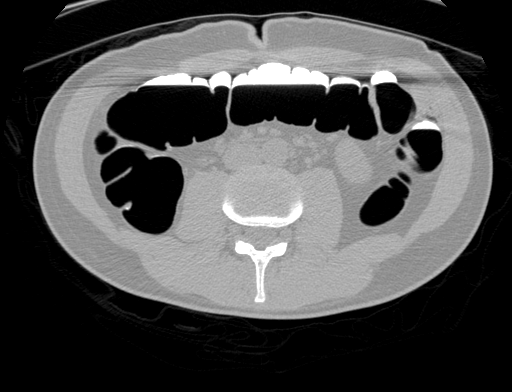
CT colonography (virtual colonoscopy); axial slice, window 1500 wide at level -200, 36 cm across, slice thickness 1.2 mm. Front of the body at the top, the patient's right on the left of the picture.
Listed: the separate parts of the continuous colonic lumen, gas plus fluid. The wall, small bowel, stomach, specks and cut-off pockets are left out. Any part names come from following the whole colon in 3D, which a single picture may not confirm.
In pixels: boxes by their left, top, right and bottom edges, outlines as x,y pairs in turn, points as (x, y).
Position: prone, as the fluid layers on the front side.
Height: about 2 cm above the iliac crests. Colon lumen: 7 pieces.
Cecum near the ascending colon, on the patient's right, at (l=96, t=132, r=115, b=153): 1.1 cm wide, filled with gas. Ascending colon near the cecum, on the patient's right, at (l=101, t=148, r=182, b=233): 3.7 cm wide, gas only. Transverse colon, on the patient's right, at (l=107, t=71, r=229, b=149): 4.7 cm wide, about 15% fluid, tagged bright, near 1020 HU, up to 15 mm deep, fluid at (l=143, t=71, r=229, b=91). Transverse colon, on the patient's left, at outline (266,63,283,64,285,75,288,67,301,67,318,71,329,80,347,77,358,81,359,95,363,88,367,89,376,133,366,139,355,137,348,132,348,123,344,128,321,131,315,126,315,117,308,125,284,122,276,115,245,125,233,122,232,80): 3.7 cm wide, fluid fills about 25%, tagged bright, near 940 HU, up to 19 mm deep, fluid at (l=232, t=63, r=361, b=89). Descending colon, on the patient's left, at outline (391,179,397,179,407,189,406,196,402,198,403,204,401,208,395,215,383,222,373,225,365,223,361,219,361,209,378,189,383,186,391,188,392,186,389,181): 2.1 cm wide, filled with gas. Transverse colon, on the patient's left, at outline (378,71,393,73,395,84,407,93,412,101,413,106,409,110,406,120,396,132,389,132,383,127,381,110,377,101,377,87,373,82,373,75): 2.2 cm wide, fluid fills about 15%, tagged bright, near 2690 HU, up to 10 mm deep, fluid at (l=373, t=71, r=395, b=85). Descending colon, on the patient's left, at (l=407, t=121, r=441, b=170): 2.1 cm wide, 15% of it is fluid, tagged (1100 HU), up to 8 mm deep, fluid at (l=412, t=121, r=437, b=131).